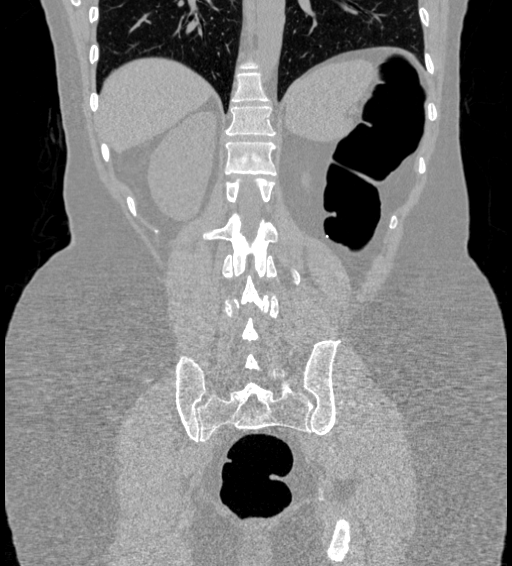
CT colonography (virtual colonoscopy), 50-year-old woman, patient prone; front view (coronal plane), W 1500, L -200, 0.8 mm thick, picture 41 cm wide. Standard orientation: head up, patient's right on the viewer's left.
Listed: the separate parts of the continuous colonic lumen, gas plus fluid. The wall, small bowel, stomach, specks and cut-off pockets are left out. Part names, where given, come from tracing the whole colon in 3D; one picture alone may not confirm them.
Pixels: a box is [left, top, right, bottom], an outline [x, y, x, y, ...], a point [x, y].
Colon lumen: 3 pieces.
Rectum, near the midline, at [220, 435, 292, 518]: 3.9 cm wide, gas-filled, no fluid. Descending colon, on the patient's left, at [324, 163, 379, 249]: 3.5 cm wide, gas only. Descending colon running into the splenic flexure, on the patient's left, at outline [393, 56, 406, 61, 416, 72, 424, 95, 424, 119, 415, 149, 383, 179, 376, 180, 340, 163, 333, 155, 338, 143, 357, 125, 373, 125, 363, 119, 364, 107, 377, 85, 386, 83, 381, 65]: 4.3 cm wide, filled with gas.